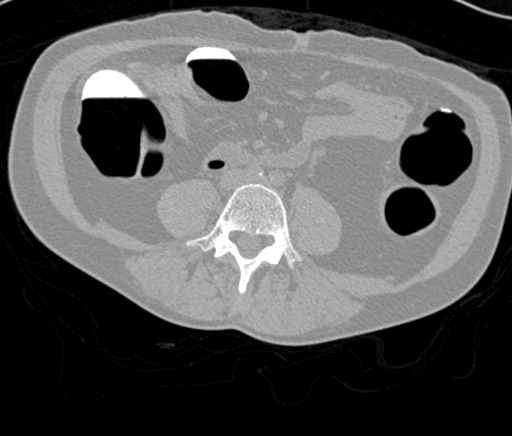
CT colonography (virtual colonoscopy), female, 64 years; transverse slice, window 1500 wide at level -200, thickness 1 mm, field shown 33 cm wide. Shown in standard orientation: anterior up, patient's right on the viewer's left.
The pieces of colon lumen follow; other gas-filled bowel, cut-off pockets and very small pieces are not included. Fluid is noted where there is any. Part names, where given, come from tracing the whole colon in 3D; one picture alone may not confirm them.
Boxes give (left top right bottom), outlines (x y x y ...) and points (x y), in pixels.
The fluid lies against the anterior wall of the bowel, so the patient is prone (lying on the front).
The slice lies about 1 cm above the top of the iliac crests. The open lumen of the colon shows in 5 places.
| Part | Side | Place | Width | Content |
| --- | --- | --- | --- | --- |
| ascending colon near the cecum | on the patient's right | (78 71 164 175) | 4.1 cm | about 20% fluid, tagged bright, near 960 HU, up to 19 mm deep, fluid at (83 71 144 99) |
| ascending colon near the hepatic flexure | on the patient's right | (142 153 162 175) | 1.1 cm | gas |
| transverse colon near the hepatic flexure | near the midline | (187 47 248 100) | 2.7 cm | about 20% fluid, contrast-tagged, about 1100 HU, up to 10 mm deep, fluid at (187 47 233 62) |
| descending colon | on the patient's left | (385 188 434 234) | 2.8 cm | gas |
| transverse colon | on the patient's left | (401 111 471 184) | 3.5 cm | gas |